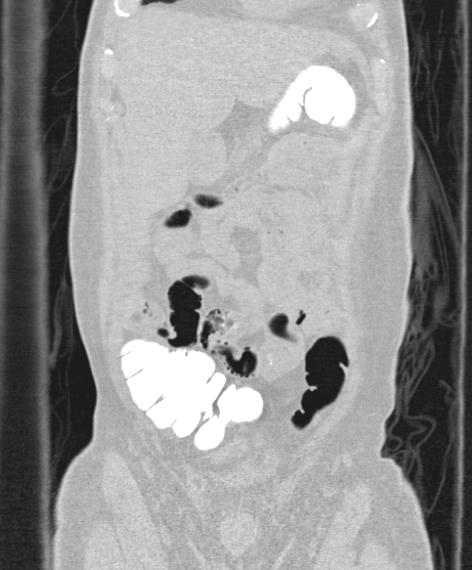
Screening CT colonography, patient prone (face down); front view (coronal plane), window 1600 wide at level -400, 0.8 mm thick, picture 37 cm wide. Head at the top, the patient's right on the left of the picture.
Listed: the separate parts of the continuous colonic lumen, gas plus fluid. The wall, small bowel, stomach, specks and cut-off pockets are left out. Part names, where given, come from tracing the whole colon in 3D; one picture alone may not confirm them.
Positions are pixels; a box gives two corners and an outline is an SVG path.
Colon lumen: 3 pieces.
| Part | Side | Place | Width | Content |
| --- | --- | --- | --- | --- |
| colon | on the patient's right | outline M135 341L154 343L169 352L205 354L213 361L214 370L224 377L225 386L257 393V401H261L260 397L262 401L261 411L251 419L228 420L221 440L206 448L196 445L193 423L184 436L177 435L170 426H158L133 400L121 367L123 348Z | 5.9 cm | filled with fluid, tagged bright, near 740 HU |
| colon | on the patient's left | x1=270 y1=67 x2=355 y2=127 | 3.9 cm | filled with fluid, tagged bright, near 800 HU |
| colon | on the patient's left | outline M328 337L336 339L344 350L347 364L338 362L343 372V380L333 400L316 409L310 420L300 427L293 422V416L298 410L301 413L305 412L302 405L304 393L318 388L307 382L306 376L309 372L306 370V355L319 339Z | 2.6 cm | no fluid |